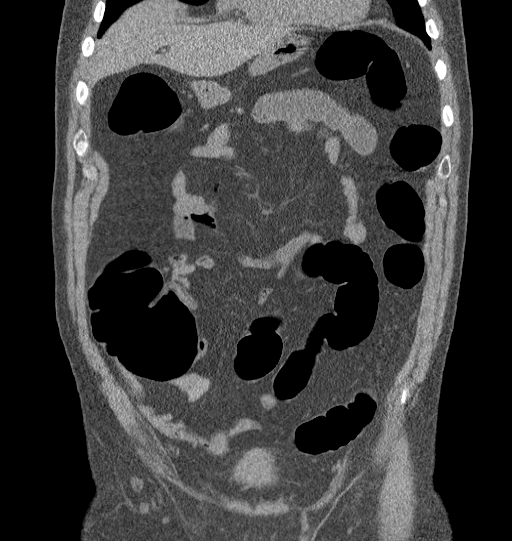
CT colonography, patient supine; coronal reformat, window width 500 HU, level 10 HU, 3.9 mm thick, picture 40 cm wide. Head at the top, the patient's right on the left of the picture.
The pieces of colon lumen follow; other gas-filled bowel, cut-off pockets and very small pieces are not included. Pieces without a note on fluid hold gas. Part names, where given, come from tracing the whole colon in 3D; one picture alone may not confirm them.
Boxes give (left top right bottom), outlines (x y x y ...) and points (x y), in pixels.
Colon lumen: 11 pieces.
| Part | Side | Place | Width |
| --- | --- | --- | --- |
| cecum | on the patient's right | (90 269 195 379) | 5.5 cm |
| hepatic flexure | on the patient's right | (109 74 179 133) | 4.2 cm |
| ascending colon near the cecum | on the patient's right | outline (131 252 138 252 142 254 146 259 141 263 131 266 112 268 110 271 110 268 115 263 118 262 120 258 125 254) | 1.1 cm |
| sigmoid colon | near the midline | (236 320 280 378) | 3.0 cm |
| sigmoid colon | near the midline | outline (305 351 311 353 311 363 305 384 291 397 281 397 275 388 275 381 278 374 295 353) | 2.1 cm |
| sigmoid colon | on the patient's left | outline (359 396 371 400 374 406 369 419 359 424 352 438 334 449 330 447 319 452 305 451 299 447 296 432 300 426 320 417 325 419 329 411 339 407 344 408 354 418 356 416 350 405 354 404) | 2.5 cm |
| sigmoid colon | on the patient's left | outline (330 243 354 246 366 254 376 279 377 300 370 330 359 341 344 347 334 347 325 335 317 338 316 334 324 317 339 315 335 306 338 305 338 289 350 282 326 279 319 272 311 272 306 265 310 249 324 248) | 3.0 cm |
| splenic flexure | on the patient's left | outline (355 32 378 38 396 55 404 87 403 95 397 100 385 105 376 100 372 92 368 74 377 55 368 60 361 74 352 77 331 77 319 69 318 57 325 42 333 35) | 3.4 cm |
| descending colon | on the patient's left | (378 182 423 239) | 3.1 cm |
| descending colon | on the patient's left | (384 245 422 287) | 2.9 cm |
| descending colon | on the patient's left | (392 125 440 169) | 2.8 cm |